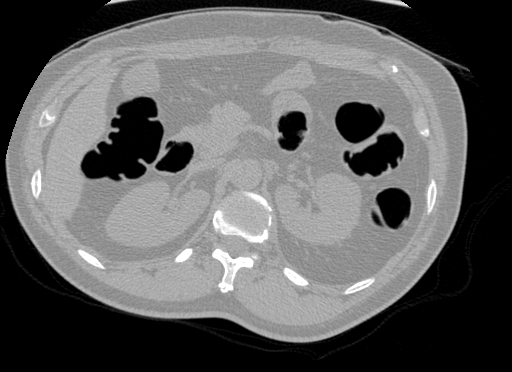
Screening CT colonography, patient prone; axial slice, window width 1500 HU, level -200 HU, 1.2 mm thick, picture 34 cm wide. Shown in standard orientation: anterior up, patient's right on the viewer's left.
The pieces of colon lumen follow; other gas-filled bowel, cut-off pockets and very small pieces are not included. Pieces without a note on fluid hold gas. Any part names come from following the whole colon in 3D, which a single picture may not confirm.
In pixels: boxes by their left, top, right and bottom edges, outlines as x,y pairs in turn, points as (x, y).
Height: about 13 cm above the top of the iliac crests. The open lumen of the colon shows in 3 places.
1. Hepatic flexure, on the patient's right: outline (141,97,154,102,156,115,146,118,150,122,159,122,162,128,154,159,150,162,141,157,136,159,145,168,137,177,127,177,123,172,117,174,118,179,108,175,87,176,81,166,85,156,91,151,99,155,98,144,101,142,113,143,109,135,120,130,118,126,112,126,112,120,121,117,119,107); 2.6 cm wide.
2. Transverse colon, on the patient's left: (l=336, t=103, r=383, b=142); 2.5 cm wide.
3. Descending colon, on the patient's left: (l=377, t=188, r=409, b=227); 1.9 cm wide.
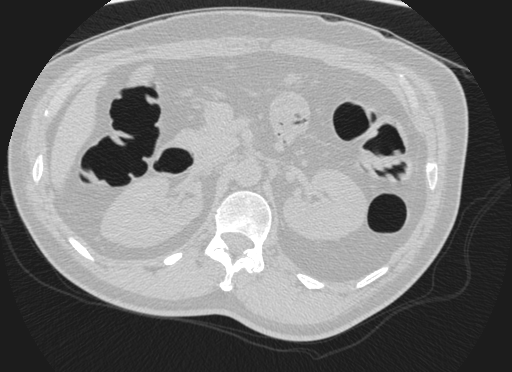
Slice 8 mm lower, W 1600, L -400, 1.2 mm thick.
Colon lumen: 3 pieces.
1. Hepatic flexure, on the patient's right: outline (137,87,151,88,156,93,155,97,145,93,144,99,159,108,153,123,157,136,151,154,141,157,146,164,145,171,137,176,129,171,127,183,111,185,91,168,83,167,82,159,90,148,106,137,121,147,127,143,121,138,134,138,132,134,114,128,110,110,113,101,123,97,123,90); 2.5 cm wide.
2. Transverse colon, on the patient's left: (l=334, t=103, r=368, b=139); 2.1 cm wide.
3. Descending colon, on the patient's left: (l=368, t=194, r=405, b=231); 2.5 cm wide.
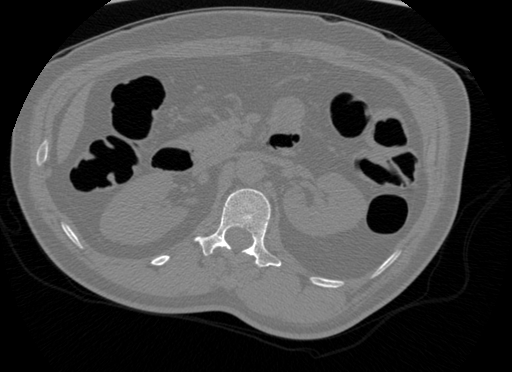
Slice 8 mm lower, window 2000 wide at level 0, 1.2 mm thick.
Colon lumen: 4 pieces.
1. Hepatic flexure, on the patient's right: outline (109,136,123,141,133,151,136,161,130,166,131,175,125,181,118,182,115,173,109,171,105,178,110,184,96,185,89,190,76,188,70,177,71,171,77,169,82,160,96,158,90,150,90,146,95,141,101,140,107,148,114,149,115,146,107,139); 1.8 cm wide.
2. Transverse colon running into the hepatic flexure, on the patient's right: (l=112, t=76, r=164, b=138); 2.5 cm wide.
3. Transverse colon, on the patient's left: (l=331, t=94, r=366, b=136); 2.0 cm wide.
4. Descending colon, on the patient's left: (l=367, t=195, r=407, b=232); 2.5 cm wide.